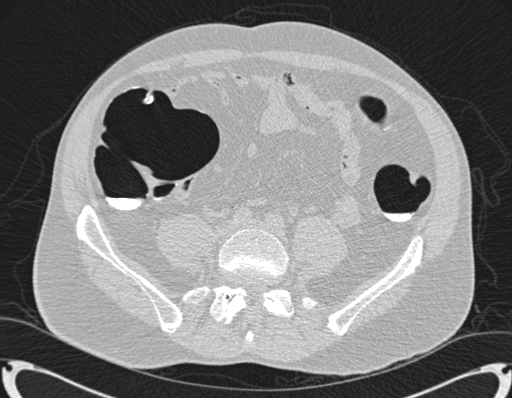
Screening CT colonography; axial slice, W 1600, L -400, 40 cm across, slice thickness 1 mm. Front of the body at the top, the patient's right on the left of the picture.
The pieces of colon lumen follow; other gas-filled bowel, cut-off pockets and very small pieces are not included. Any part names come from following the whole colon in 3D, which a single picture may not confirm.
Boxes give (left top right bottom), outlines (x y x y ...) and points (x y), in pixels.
Patient supine: fluid settles along the back wall.
The slice lies about 2 cm below the top of the iliac crests. 4 separate pieces of colon lumen.
1. Cecum, on the patient's right: outline (136 89 146 90 141 100 145 105 151 104 154 91 159 91 174 109 194 110 208 116 217 129 218 145 204 165 177 179 158 178 147 165 130 159 147 191 137 206 122 209 107 200 94 162 99 146 109 148 102 138 107 130 107 109 115 98); 5.3 cm wide; 5% of it is fluid, tagged (1500 HU), up to 11 mm deep, fluid at (107 196 140 209).
2. Cecum, on the patient's right: (154 184 173 196); 0.7 cm wide; gas only.
3. Sigmoid colon, on the patient's left: (361 97 385 121); 1.5 cm wide; no fluid.
4. Sigmoid-descending junction, on the patient's left: (374 165 429 221); 3.0 cm wide; about 10% fluid, contrast-tagged, about 720 HU, up to 9 mm deep, fluid at (384 211 412 221).